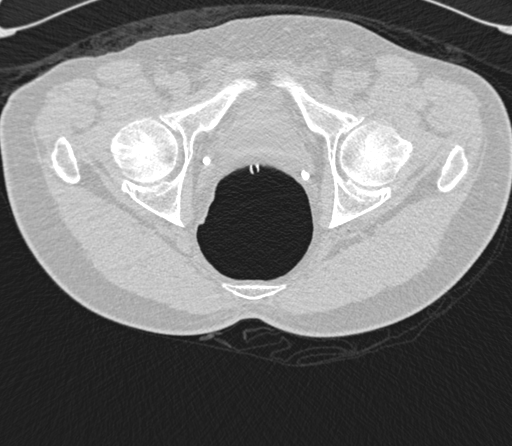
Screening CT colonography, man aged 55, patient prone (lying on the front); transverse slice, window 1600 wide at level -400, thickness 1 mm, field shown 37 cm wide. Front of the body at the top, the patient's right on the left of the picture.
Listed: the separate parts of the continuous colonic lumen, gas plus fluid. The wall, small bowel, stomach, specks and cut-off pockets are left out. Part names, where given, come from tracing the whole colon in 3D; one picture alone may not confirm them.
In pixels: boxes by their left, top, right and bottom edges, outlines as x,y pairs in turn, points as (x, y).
Level: about 14 cm below the top of the iliac crests. Colon lumen: one piece.
1. Rectum, across the midline: (l=197, t=166, r=312, b=279); 7.5 cm wide; no fluid.
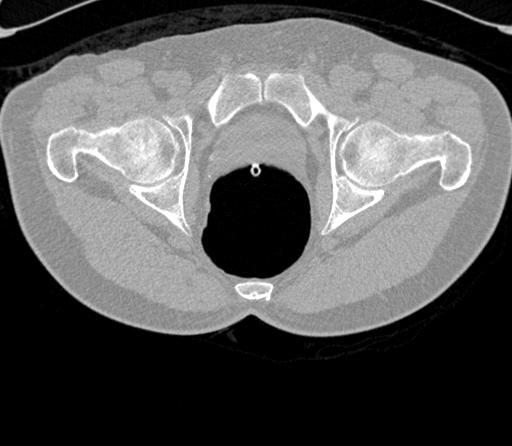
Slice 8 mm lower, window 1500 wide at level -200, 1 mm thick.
One piece of colon lumen.
1. Rectum, across the midline: (l=202, t=165, r=309, b=277); 7.2 cm wide; filled with gas.
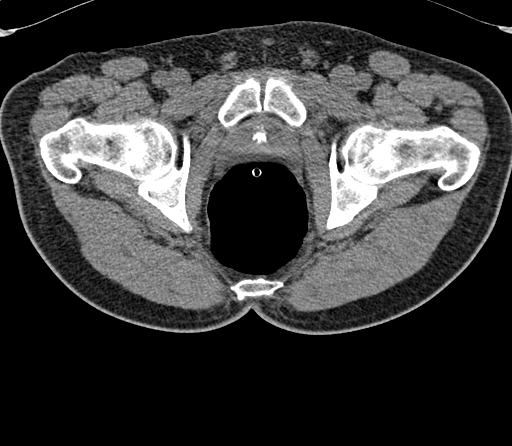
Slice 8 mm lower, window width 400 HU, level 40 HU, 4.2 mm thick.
The open lumen of the colon shows in one place.
1. Rectum, across the midline: (l=208, t=165, r=306, b=272); 6.6 cm wide; no fluid.